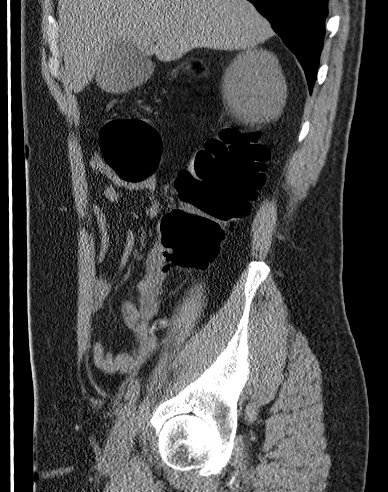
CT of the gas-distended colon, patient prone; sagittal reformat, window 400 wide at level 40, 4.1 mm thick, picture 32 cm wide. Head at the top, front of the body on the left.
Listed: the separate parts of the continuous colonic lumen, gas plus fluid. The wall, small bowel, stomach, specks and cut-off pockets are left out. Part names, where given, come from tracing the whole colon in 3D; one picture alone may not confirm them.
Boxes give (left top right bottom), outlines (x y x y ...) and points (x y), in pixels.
The plane lies 8 cm right of the midline. 3 separate pieces of colon lumen.
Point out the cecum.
(161 210 220 266), 3.5 cm wide, no fluid.
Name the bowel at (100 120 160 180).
Transverse colon, 4.1 cm wide, no fluid.
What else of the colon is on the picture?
Ascending colon near the cecum, outline (225 131 235 132 247 138 247 144 267 150 267 157 251 159 252 163 263 166 256 173 263 175 264 180 257 188 251 188 255 192 253 198 239 199 247 203 246 213 226 219 184 198 176 185 184 172 194 181 204 181 196 171 196 158 201 151 213 160 217 158 206 147 210 141 222 144 227 153 232 151 230 146 236 144 224 139), 3.9 cm wide, gas only.